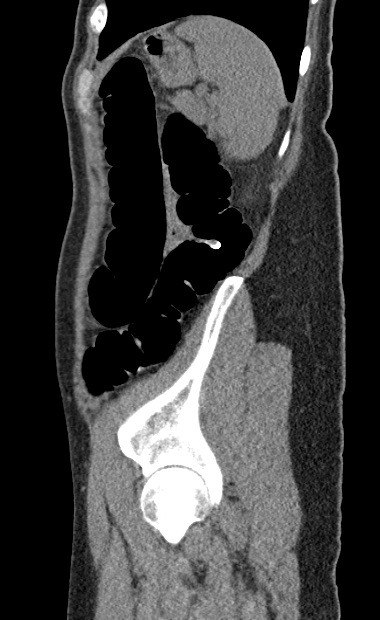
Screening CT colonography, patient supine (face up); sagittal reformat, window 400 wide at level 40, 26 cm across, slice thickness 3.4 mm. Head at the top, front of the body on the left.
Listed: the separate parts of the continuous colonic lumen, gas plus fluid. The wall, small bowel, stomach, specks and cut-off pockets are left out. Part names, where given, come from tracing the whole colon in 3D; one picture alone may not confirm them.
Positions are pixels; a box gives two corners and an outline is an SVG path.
The plane lies 10 cm left of the midline. Colon lumen: 3 pieces.
Sigmoid colon near the descending colon at outline M113 331L120 337L126 333L143 363L138 364L133 370L124 366L121 370L125 376L124 379L117 383H109V387L103 389L89 382L85 373L86 357L90 350L96 348L98 339L103 333Z: 2.5 cm wide, no fluid. Splenic flexure running into the transverse colon at outline M126 58L141 64L152 96L164 233L155 274L143 300L127 322L107 324L95 314L90 295L99 269L108 271L112 281L118 279L106 259L109 236L118 228L113 217L117 202L112 198L110 183L115 166L108 159L109 146L105 141L109 111L104 102L114 94L108 91L101 95L100 90L117 64Z: 3.6 cm wide, gas only. Descending colon near the sigmoid colon at outline M178 120L211 144L215 164L227 174L228 193L214 198L227 204L214 214L232 209L250 234L241 258L208 290L199 293L181 278L194 301L184 309L167 301L176 317L158 312L177 324L178 336L167 344L165 356L152 360L143 338L130 328L154 297L168 257L185 242L222 247L216 236L197 234L195 223L179 213L180 200L191 192L175 189L164 152L169 125Z: 3.2 cm wide, gas, with bright residue at its wall.